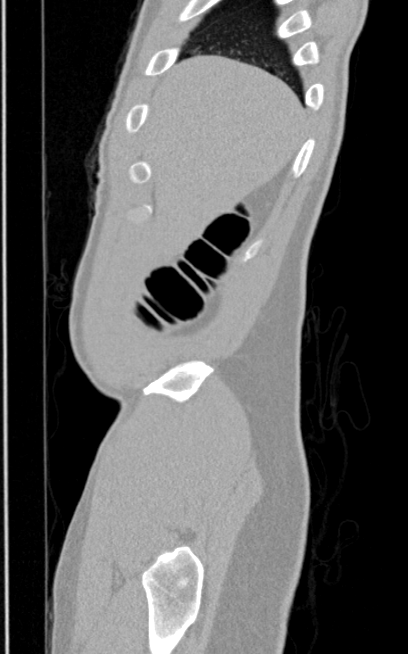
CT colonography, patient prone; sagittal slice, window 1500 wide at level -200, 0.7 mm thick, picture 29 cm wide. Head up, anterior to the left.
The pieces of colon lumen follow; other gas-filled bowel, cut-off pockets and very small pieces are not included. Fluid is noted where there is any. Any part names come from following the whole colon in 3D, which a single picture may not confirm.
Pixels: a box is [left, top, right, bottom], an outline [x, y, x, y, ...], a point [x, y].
The plane lies 12 cm right of the midline. 6 separate pieces of colon lumen.
Colonic loop at [138, 306, 158, 327]: 0.7 cm wide. Colonic loop at [145, 298, 172, 322]: 0.4 cm wide. Colonic loop at outline [162, 267, 173, 268, 201, 298, 201, 308, 194, 316, 186, 317, 184, 320, 180, 319, 165, 310, 151, 294, 146, 280, 151, 277, 152, 272]: 2.5 cm wide. Colonic loop at [179, 262, 206, 290]: 0.6 cm wide. Colonic loop at outline [197, 240, 203, 241, 223, 257, 223, 270, 217, 274, 216, 277, 212, 277, 211, 275, 198, 269, 185, 257, 189, 246]: 1.7 cm wide. Colonic loop at [203, 214, 248, 254]: 2.4 cm wide.